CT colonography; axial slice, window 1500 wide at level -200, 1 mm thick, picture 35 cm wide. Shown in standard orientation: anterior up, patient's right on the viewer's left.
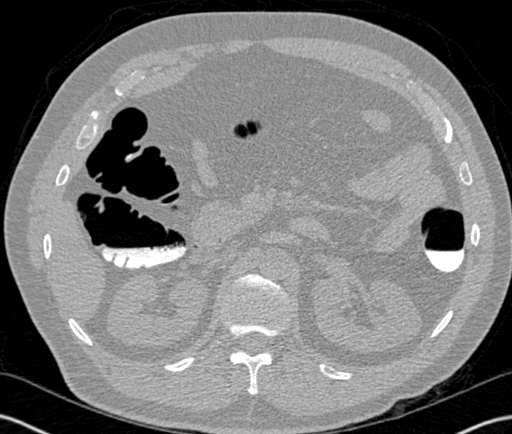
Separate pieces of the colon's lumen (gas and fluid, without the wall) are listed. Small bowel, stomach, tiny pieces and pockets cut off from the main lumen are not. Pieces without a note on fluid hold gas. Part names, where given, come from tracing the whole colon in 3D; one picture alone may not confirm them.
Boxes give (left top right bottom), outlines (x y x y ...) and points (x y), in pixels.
The fluid lies against the back wall of the bowel, so the patient is supine (lying on the back).
Height: about 12 cm above the top of the iliac crests. 4 separate pieces of colon lumen.
1. Right colic (hepatic) flexure running into the ascending colon, on the patient's right: outline (84 194 99 196 93 205 99 214 105 210 106 197 121 200 130 206 130 213 137 212 137 218 145 216 160 224 167 235 170 230 180 235 183 240 171 245 180 245 184 251 176 259 148 267 118 266 105 259 85 226 87 215 78 209 79 198); 3.5 cm wide; about 30% fluid, tagged bright, near 570 HU, up to 18 mm deep, fluid at (98 243 185 268).
2. Transverse colon near the right colic (hepatic) flexure, on the patient's right: outline (128 108 144 115 146 129 131 142 133 147 139 147 127 153 124 162 129 163 146 148 155 147 159 157 164 158 163 164 174 172 177 186 156 198 139 196 125 185 112 192 104 188 101 181 96 181 103 173 99 171 91 176 86 165 105 133 113 128 113 119); 2.9 cm wide.
3. Transverse colon, near the midline: (237 123 255 136); 0.6 cm wide.
4. Descending colon, on the patient's left: (422 208 463 270); 2.5 cm wide; fluid fills about 30%, tagged (1010 HU), up to 17 mm deep, fluid at (426 247 463 270).